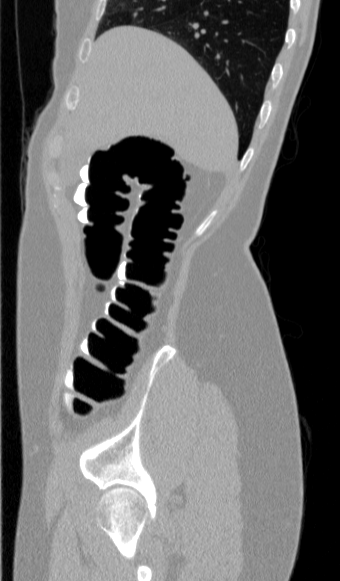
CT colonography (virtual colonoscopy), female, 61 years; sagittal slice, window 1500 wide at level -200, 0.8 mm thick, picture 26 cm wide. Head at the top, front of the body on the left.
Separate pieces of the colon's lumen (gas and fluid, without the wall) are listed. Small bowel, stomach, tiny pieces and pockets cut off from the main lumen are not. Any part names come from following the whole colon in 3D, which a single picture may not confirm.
In pixels: boxes by their left, top, right and bottom edges, outlines as x,y pairs in turn, points as (x, y).
Patient prone: fluid settles along the front wall.
The plane lies 8 cm right of the midline. The open lumen of the colon shows in 3 places.
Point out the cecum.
Cecum near the ascending colon, outline (100,319,105,319,134,338,137,347,124,372,114,373,123,380,122,393,96,400,76,389,70,390,65,377,77,358,105,372,111,371,106,364,81,348,84,337,91,333,105,338,97,328), 2.5 cm wide, 10% of it is fluid, tagged (870 HU), up to 8 mm deep, fluid at (l=81, t=337, r=90, b=353) and (l=65, t=365, r=75, b=390); (l=65, t=396, r=90, b=413), 1.1 cm wide, fluid fills about 40%, tagged bright, near 260 HU, up to 8 mm deep, fluid at (l=65, t=396, r=74, b=411).
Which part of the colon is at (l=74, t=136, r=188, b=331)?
Stretch from the transverse colon to the ascending colon, 3.2 cm wide, fluid fills about 5%, contrast-tagged, about 1630 HU, up to 13 mm deep, fluid at (l=74, t=165, r=90, b=222) and (l=118, t=261, r=128, b=284).